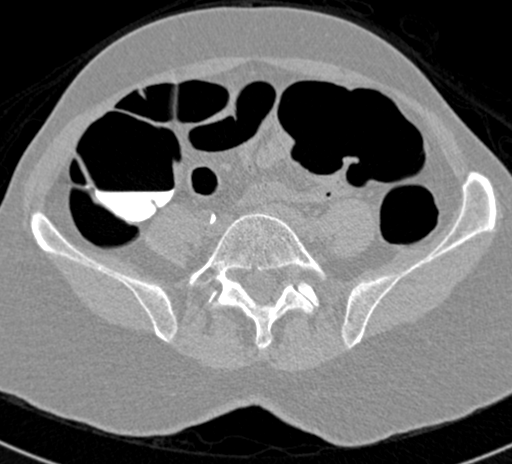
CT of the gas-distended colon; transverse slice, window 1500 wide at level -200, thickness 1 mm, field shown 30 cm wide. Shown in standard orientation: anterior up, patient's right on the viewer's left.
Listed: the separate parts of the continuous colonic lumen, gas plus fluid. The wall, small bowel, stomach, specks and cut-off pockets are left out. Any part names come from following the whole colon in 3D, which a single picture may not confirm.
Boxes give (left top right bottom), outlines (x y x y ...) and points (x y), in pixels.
Position: supine, as the fluid layers on the posterior side.
Height: about 3 cm below the iliac crests. Colon lumen: 4 pieces.
| Part | Side | Place | Width | Content |
| --- | --- | --- | --- | --- |
| cecum | on the patient's right | (70 160 84 184) | 0.7 cm | no fluid |
| cecum | on the patient's right | (77 112 179 220) | 4.8 cm | 20% of it is fluid, tagged bright, near 870 HU, up to 19 mm deep, fluid at (97 188 173 220) |
| transverse colon | on the patient's left | (278 81 424 185) | 4.4 cm | gas only |
| sigmoid-descending junction | on the patient's left | (381 186 437 243) | 3.2 cm | gas-filled, no fluid |